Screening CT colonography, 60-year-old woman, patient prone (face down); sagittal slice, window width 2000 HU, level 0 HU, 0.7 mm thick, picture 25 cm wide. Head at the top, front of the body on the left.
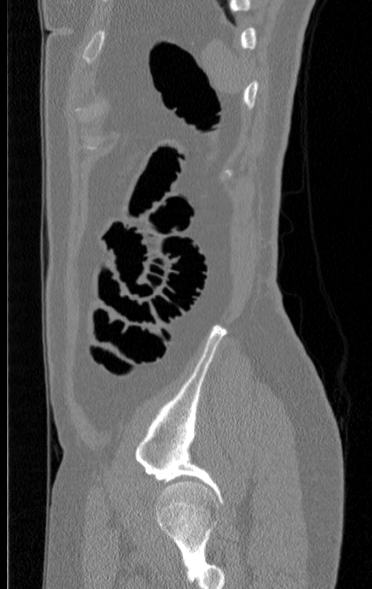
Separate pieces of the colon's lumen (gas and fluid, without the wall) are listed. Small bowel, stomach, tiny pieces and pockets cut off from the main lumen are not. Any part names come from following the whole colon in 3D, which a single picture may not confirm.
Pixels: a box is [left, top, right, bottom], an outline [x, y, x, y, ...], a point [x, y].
The plane lies 11 cm left of the midline. The open lumen of the colon shows in one place.
1. Descending colon running into the left colic (splenic) flexure: outline [162, 42, 175, 45, 191, 55, 214, 90, 219, 104, 215, 113, 218, 121, 209, 129, 197, 128, 183, 116, 178, 116, 177, 107, 170, 109, 156, 88, 150, 53]; 3.0 cm wide; no fluid.